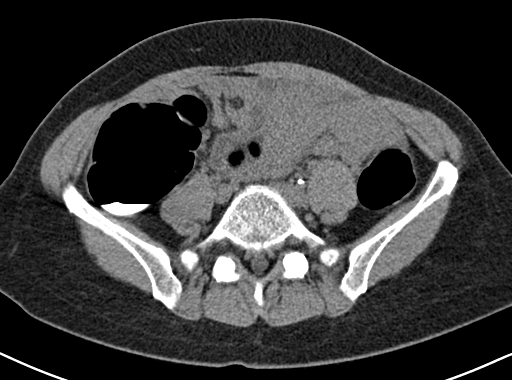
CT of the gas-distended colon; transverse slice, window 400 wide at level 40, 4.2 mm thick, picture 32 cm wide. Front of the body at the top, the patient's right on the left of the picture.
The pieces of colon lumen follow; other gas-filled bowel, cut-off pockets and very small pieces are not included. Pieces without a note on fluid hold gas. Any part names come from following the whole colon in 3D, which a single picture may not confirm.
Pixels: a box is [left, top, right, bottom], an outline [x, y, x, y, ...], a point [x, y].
Position: supine (face up), as the fluid layers on the back side.
The slice lies about 2 cm below the top of the iliac crests. Colon lumen: 3 pieces.
Cecum, on the patient's right, at [89, 105, 199, 214]: 4.8 cm wide, 5% of it is fluid, tagged bright, near 840 HU, up to 9 mm deep, fluid at [102, 200, 147, 214]. Cecum, on the patient's right, at outline [183, 97, 191, 97, 202, 106, 204, 114, 203, 119, 200, 122, 197, 122, 178, 106, 176, 102]: 1.0 cm wide. Sigmoid-descending junction, on the patient's left, at [359, 155, 413, 206]: 2.6 cm wide.
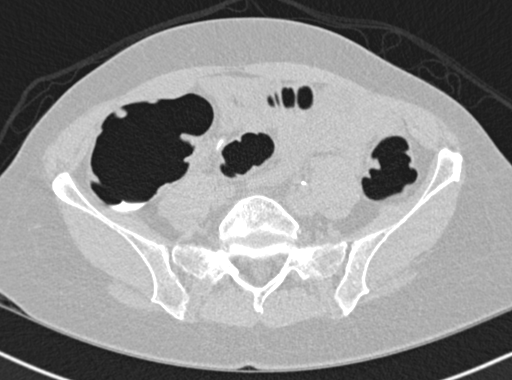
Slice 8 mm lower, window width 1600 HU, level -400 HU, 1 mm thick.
The open lumen of the colon shows in 5 places.
Cecum, on the patient's right, at outline [188, 94, 204, 99, 211, 107, 212, 118, 200, 134, 179, 134, 179, 139, 192, 148, 182, 159, 187, 164, 185, 171, 159, 185, 138, 208, 112, 208, 92, 188, 93, 183, 101, 184, 91, 162, 103, 123, 111, 114, 124, 118, 128, 114, 123, 107, 126, 105, 155, 104]: 4.9 cm wide, under 5% fluid, tagged bright, near 760 HU, up to 8 mm deep, fluid at [111, 199, 144, 211]. Sigmoid colon, near the midline, at outline [247, 133, 255, 135, 260, 133, 269, 137, 273, 145, 272, 151, 259, 164, 252, 164, 243, 173, 234, 172, 230, 176, 221, 169, 222, 165, 226, 165, 222, 152, 226, 146, 234, 141, 239, 143, 242, 140, 242, 136]: 1.8 cm wide. Sigmoid colon, near the midline, at [282, 88, 293, 106]: 0.7 cm wide. Sigmoid colon, on the patient's left, at [298, 87, 311, 108]: 0.8 cm wide. Sigmoid-descending junction, on the patient's left, at outline [391, 137, 399, 137, 405, 141, 407, 148, 403, 152, 409, 158, 407, 165, 415, 171, 416, 176, 413, 181, 405, 183, 399, 191, 375, 199, 365, 193, 362, 181, 363, 178, 371, 178, 371, 169, 378, 171, 381, 169, 379, 159, 373, 157, 372, 154, 382, 141]: 1.8 cm wide.
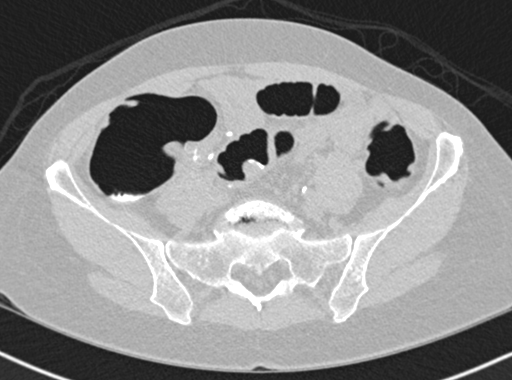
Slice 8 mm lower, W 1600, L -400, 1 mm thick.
5 separate pieces of colon lumen.
Cecum, on the patient's right, at outline [144, 94, 173, 99, 199, 97, 213, 108, 215, 122, 198, 140, 174, 139, 163, 144, 162, 152, 173, 160, 170, 176, 138, 197, 125, 200, 102, 190, 91, 175, 90, 164, 98, 138, 110, 124, 110, 114, 119, 106, 137, 106, 139, 101, 129, 98]: 4.4 cm wide, under 5% fluid, tagged bright, near 500 HU, up to 6 mm deep, fluid at [113, 191, 142, 200]. Sigmoid colon, near the midline, at outline [257, 129, 263, 130, 266, 134, 266, 163, 264, 164, 249, 157, 241, 162, 240, 168, 243, 174, 241, 179, 228, 179, 221, 176, 220, 174, 225, 176, 226, 172, 218, 161, 219, 155, 226, 151, 229, 144, 238, 141, 241, 136, 248, 135]: 1.5 cm wide, gas, with bright residue at its wall. Sigmoid colon, on the patient's left, at [257, 83, 338, 115]: 1.9 cm wide. Sigmoid colon, near the midline, at [275, 132, 292, 154]: 1.1 cm wide. Sigmoid-descending junction, on the patient's left, at [366, 122, 413, 179]: 2.6 cm wide.